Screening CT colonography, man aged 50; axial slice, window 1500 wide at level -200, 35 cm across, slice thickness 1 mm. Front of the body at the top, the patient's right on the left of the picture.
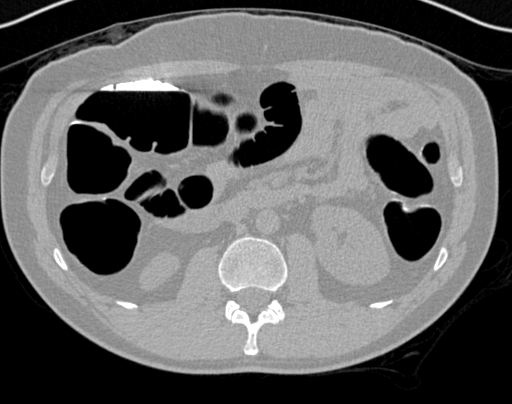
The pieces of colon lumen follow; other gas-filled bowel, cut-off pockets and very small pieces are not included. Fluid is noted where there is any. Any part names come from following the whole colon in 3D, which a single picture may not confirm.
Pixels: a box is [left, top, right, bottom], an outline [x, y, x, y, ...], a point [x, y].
The fluid lies against the anterior wall of the bowel, so the patient is prone.
The slice lies about 9 cm above the top of the iliac crests. The open lumen of the colon shows in 8 places.
1. Ascending colon, on the patient's right: [60, 199, 139, 273]; 4.5 cm wide.
2. Transverse colon, on the patient's right: [67, 125, 130, 193]; 3.7 cm wide.
3. Transverse colon, on the patient's right: [76, 79, 189, 153]; 4.3 cm wide; 15% of it is fluid, contrast-tagged, about 1190 HU, up to 10 mm deep, fluid at [100, 79, 180, 92].
4. Transverse colon, on the patient's right: [193, 107, 227, 145]; 2.1 cm wide.
5. Transverse colon, near the midline: [238, 115, 254, 130]; 0.9 cm wide.
6. Transverse colon, on the patient's left: outline [381, 135, 397, 141, 426, 169, 432, 183, 429, 191, 408, 196, 386, 185, 367, 157, 369, 140]; 2.7 cm wide.
7. Descending colon, on the patient's left: [384, 202, 440, 260]; 2.9 cm wide; gas, with bright residue at its wall.
8. Transverse colon, on the patient's left: [423, 143, 438, 162]; 1.1 cm wide.